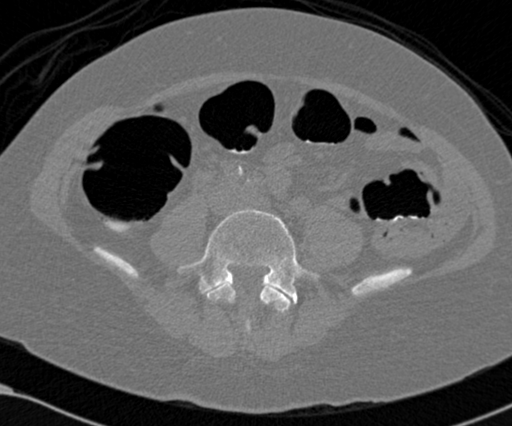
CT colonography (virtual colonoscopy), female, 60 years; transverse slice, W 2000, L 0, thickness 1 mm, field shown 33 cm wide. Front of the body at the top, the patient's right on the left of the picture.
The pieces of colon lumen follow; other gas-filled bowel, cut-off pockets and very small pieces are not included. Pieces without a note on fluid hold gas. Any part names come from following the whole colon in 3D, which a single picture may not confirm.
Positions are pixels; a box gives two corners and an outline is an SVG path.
Position: supine, as the fluid layers on the back side.
The slice lies at the iliac crests. Colon lumen: 4 pieces.
1. Stretch from the ascending colon to the cecum, on the patient's right: x1=83 y1=116 x2=190 y2=231; 4.5 cm wide; fluid fills about 5%, contrast-tagged, about 270 HU, up to 11 mm deep, fluid at x1=109 y1=215 x2=140 y2=231.
2. Transverse colon, near the midline: x1=199 y1=81 x2=273 y2=154; 3.6 cm wide; a little fluid, tagged bright, near 340 HU, up to 4 mm deep, fluid at x1=230 y1=148 x2=249 y2=154.
3. Transverse colon, on the patient's left: x1=293 y1=90 x2=349 y2=142; 2.9 cm wide.
4. Descending colon near the sigmoid colon, on the patient's left: x1=363 y1=170 x2=429 y2=222; 2.6 cm wide; fluid fills about 10%, about 180 HU, up to 6 mm deep, fluid at x1=375 y1=214 x2=423 y2=222.